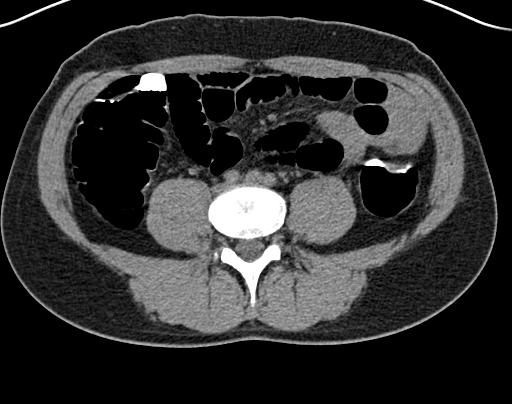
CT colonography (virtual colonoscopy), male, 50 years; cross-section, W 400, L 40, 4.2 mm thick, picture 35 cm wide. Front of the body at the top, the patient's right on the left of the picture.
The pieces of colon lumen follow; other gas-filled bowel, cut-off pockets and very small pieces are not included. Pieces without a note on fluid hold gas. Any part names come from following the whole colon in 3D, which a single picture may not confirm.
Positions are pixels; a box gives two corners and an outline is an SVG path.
The fluid lies against the front wall of the bowel, so the patient is prone (face down).
Level: at the top of the iliac crests. The open lumen of the colon shows in 4 places.
Stretch from the ascending colon to the cecum, on the patient's right, at outline M153 72L164 77V103H157L166 117L160 125L141 115L135 117L160 134V141L143 139L157 151L153 167L145 165L142 169L147 180L133 190L141 196V203L102 208L82 190L89 181L77 176L81 167L75 163V140L88 139L79 128L103 132V124L86 121V110L96 103H119L130 95H143L139 89L142 77Z: 4.3 cm wide, fluid fills about 5%, tagged (1340 HU), up to 15 mm deep, fluid at x1=139 y1=72 x2=165 y2=93. Ascending colon, on the patient's right, at x1=107 y1=211 x2=140 y2=225: 0.9 cm wide. Sigmoid colon, near the midline, at x1=263 y1=126 x2=300 y2=146: 1.4 cm wide. Descending colon, on the patient's left, at x1=362 y1=159 x2=413 y2=214: 2.6 cm wide, fluid fills about 10%, contrast-tagged, about 950 HU, up to 7 mm deep, fluid at x1=365 y1=159 x2=383 y2=168 and x1=398 y1=169 x2=407 y2=175.